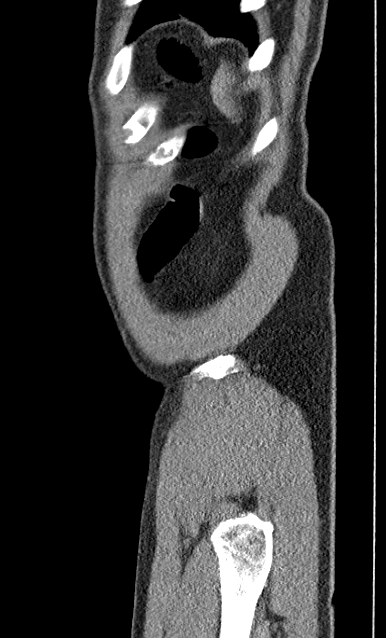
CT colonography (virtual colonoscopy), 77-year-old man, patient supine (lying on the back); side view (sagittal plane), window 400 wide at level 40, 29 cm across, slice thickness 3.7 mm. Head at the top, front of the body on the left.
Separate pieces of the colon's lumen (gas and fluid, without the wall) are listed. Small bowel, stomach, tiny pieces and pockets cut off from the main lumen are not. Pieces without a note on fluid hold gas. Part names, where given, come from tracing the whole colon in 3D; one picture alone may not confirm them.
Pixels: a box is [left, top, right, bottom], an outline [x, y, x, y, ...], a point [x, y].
The plane lies 15 cm left of the midline. Colon lumen: 3 pieces.
1. Loop of colon: outline [177, 189, 192, 195, 200, 207, 200, 212, 197, 213, 192, 231, 171, 257, 152, 268, 148, 267, 142, 257, 144, 239, 160, 214, 171, 203, 178, 202, 172, 195]; 2.6 cm wide; a trace of fluid.
2. Loop of colon: outline [168, 44, 169, 46, 176, 48, 177, 50, 179, 48, 181, 51, 186, 52, 190, 56, 189, 63, 191, 65, 195, 65, 191, 71, 189, 71, 186, 74, 177, 72, 171, 69, 164, 62, 162, 56]; 1.6 cm wide.
3. Loop of colon: [186, 129, 213, 154]; 1.6 cm wide.